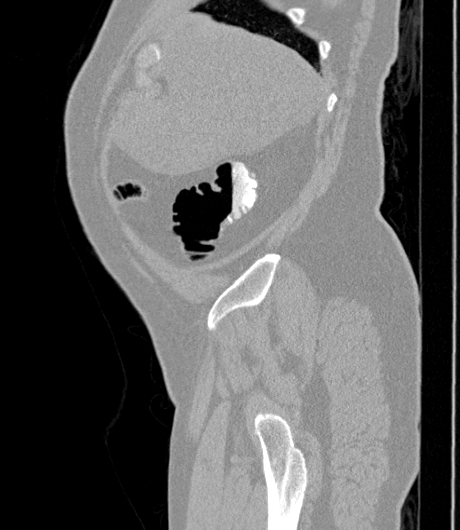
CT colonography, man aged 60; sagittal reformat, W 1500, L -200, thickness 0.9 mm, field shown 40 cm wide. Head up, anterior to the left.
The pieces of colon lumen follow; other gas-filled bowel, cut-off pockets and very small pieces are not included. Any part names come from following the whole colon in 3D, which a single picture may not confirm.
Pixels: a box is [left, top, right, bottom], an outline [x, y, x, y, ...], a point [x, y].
The fluid lies against the back wall of the bowel, so the patient is supine.
The plane lies 12 cm right of the midline. Colon lumen: one piece.
1. Right colic (hepatic) flexure running into the ascending colon: outline [232, 162, 244, 164, 254, 174, 257, 186, 251, 208, 226, 221, 216, 237, 198, 240, 202, 245, 213, 247, 211, 250, 187, 250, 182, 237, 174, 230, 174, 226, 181, 223, 173, 219, 178, 214, 173, 210, 177, 196, 193, 186, 202, 196, 201, 183, 208, 183, 213, 192, 220, 193, 222, 187, 215, 182, 219, 177, 217, 170]; 3.7 cm wide; 30% of it is fluid, tagged (450 HU), fluid at [219, 162, 257, 229].